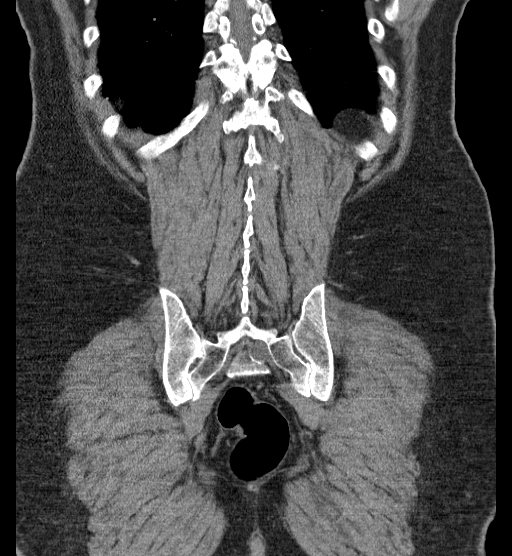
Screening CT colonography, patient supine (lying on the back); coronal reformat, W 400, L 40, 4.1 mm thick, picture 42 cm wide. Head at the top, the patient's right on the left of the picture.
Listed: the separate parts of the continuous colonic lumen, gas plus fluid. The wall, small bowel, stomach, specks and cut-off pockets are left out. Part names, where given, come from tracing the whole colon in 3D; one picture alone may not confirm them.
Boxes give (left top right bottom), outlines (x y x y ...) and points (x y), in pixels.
The open lumen of the colon shows in one place.
1. Rectum near the sigmoid colon, near the midline: outline (236 389 246 392 251 399 249 413 260 405 269 406 286 423 287 441 281 456 263 472 250 476 239 472 234 465 237 448 249 438 244 422 250 415 246 413 232 425 223 424 219 417 223 400); 3.2 cm wide; no fluid.